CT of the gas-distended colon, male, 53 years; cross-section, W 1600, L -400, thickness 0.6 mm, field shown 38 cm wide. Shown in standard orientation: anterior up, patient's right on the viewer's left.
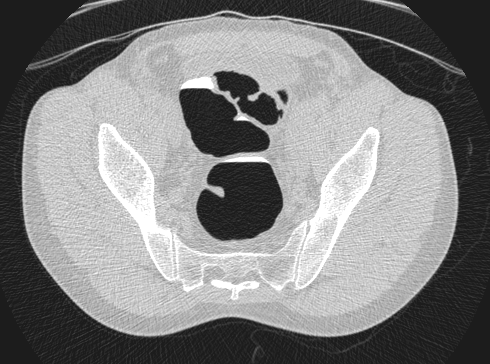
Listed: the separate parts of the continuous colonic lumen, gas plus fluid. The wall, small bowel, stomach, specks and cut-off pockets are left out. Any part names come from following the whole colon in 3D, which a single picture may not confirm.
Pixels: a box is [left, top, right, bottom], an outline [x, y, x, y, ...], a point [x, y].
Patient prone (lying on the front): fluid settles along the front wall.
The slice lies about 10 cm below the top of the iliac crests. Colon lumen: 2 pieces.
1. Colon, on the patient's right: outline [201, 77, 210, 79, 213, 94, 221, 95, 232, 104, 236, 110, 233, 121, 249, 122, 267, 135, 266, 148, 220, 156, 200, 150, 184, 118, 180, 92, 185, 82]; 3.6 cm wide; about 10% fluid, tagged (840 HU), up to 12 mm deep, fluid at [181, 77, 212, 91].
2. Colon, near the midline: [197, 156, 282, 239]; 4.4 cm wide; about 5% fluid, contrast-tagged, about 690 HU, up to 6 mm deep, fluid at [227, 156, 267, 163].